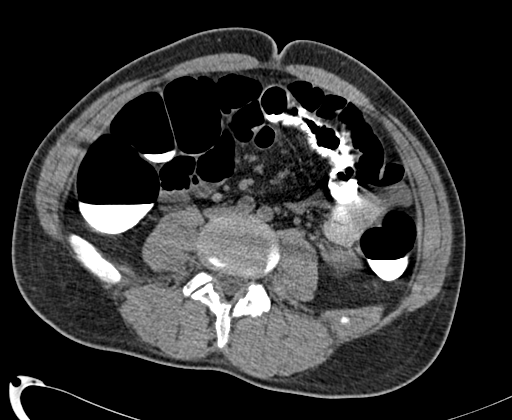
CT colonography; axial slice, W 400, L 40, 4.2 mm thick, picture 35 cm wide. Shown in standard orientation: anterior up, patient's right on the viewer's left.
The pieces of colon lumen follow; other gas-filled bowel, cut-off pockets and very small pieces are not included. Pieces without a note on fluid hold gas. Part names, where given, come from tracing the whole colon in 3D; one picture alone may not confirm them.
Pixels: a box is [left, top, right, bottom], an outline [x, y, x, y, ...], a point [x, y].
The fluid lies against the posterior wall of the bowel, so the patient is supine (lying on the back).
Level: at the iliac crests. The open lumen of the colon shows in 4 places.
| Part | Side | Place | Width | Content |
| --- | --- | --- | --- | --- |
| ascending colon | on the patient's right | [78, 136, 157, 232] | 4.6 cm | fluid fills about 30%, contrast-tagged, about 910 HU, up to 23 mm deep, fluid at [81, 200, 151, 232] |
| transverse colon | on the patient's right | outline [146, 94, 159, 97, 172, 139, 168, 147, 170, 154, 163, 161, 147, 158, 136, 144, 117, 135, 112, 126, 113, 121, 129, 103] | 3.1 cm | about 10% fluid, tagged bright, near 1380 HU, up to 10 mm deep, fluid at [145, 148, 170, 161] |
| transverse colon | on the patient's right | [165, 78, 219, 152] | 3.2 cm | gas |
| descending colon near the sigmoid colon | on the patient's left | [362, 215, 414, 279] | 2.4 cm | fluid fills about 30%, contrast-tagged, about 1160 HU, up to 17 mm deep, fluid at [368, 255, 405, 279] |